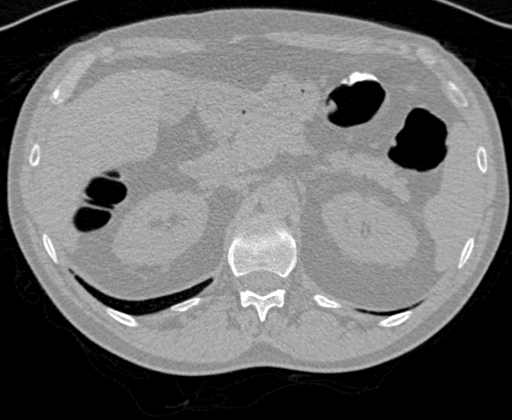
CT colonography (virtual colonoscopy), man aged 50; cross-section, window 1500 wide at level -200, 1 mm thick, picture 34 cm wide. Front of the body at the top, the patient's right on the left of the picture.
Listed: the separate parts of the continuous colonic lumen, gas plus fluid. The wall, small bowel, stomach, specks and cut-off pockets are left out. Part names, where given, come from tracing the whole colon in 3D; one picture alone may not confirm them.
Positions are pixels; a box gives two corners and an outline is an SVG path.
Position: prone (face down), as the fluid layers on the anterior side.
Height: about 13 cm above the iliac crests. Colon lumen: 4 pieces.
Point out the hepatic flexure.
On the patient's right, x1=75 y1=208 x2=109 y2=230, 1.4 cm wide, no fluid; on the patient's right, x1=86 y1=178 x2=125 y2=207, 1.7 cm wide, no fluid.
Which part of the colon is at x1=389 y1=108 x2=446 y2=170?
Descending colon, 3.0 cm wide, no fluid.
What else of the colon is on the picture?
Transverse colon near the splenic flexure, on the patient's left, x1=329 y1=72 x2=384 y2=126, 2.9 cm wide, 15% of it is fluid, tagged bright, near 730 HU, up to 10 mm deep, fluid at x1=342 y1=72 x2=375 y2=86.